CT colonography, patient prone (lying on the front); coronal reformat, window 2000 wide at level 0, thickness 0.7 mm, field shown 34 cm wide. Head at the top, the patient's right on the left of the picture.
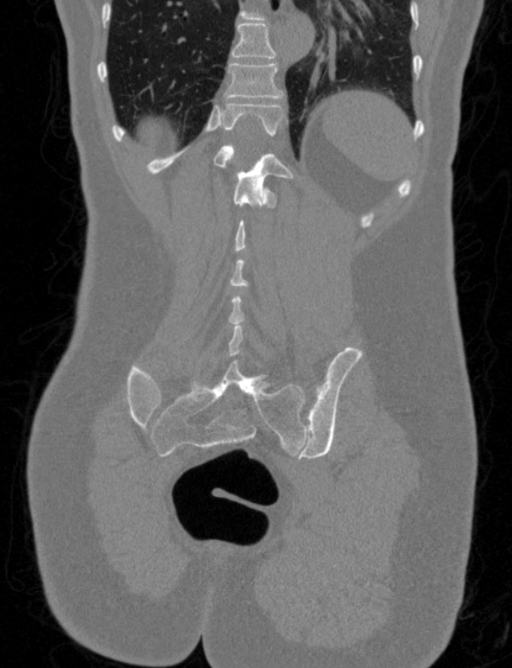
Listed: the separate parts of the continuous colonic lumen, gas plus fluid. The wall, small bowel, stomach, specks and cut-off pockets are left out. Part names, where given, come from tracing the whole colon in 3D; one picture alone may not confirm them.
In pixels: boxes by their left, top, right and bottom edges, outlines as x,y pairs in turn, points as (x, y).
The open lumen of the colon shows in one place.
1. Rectum near the sigmoid colon: (l=173, t=451, r=276, b=544); 2.9 cm wide; gas-filled, no fluid.